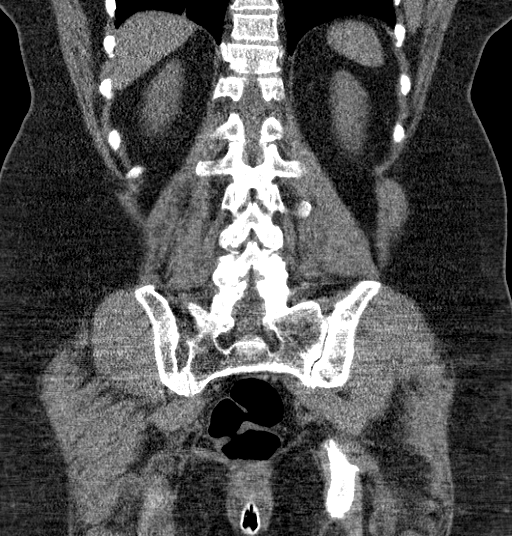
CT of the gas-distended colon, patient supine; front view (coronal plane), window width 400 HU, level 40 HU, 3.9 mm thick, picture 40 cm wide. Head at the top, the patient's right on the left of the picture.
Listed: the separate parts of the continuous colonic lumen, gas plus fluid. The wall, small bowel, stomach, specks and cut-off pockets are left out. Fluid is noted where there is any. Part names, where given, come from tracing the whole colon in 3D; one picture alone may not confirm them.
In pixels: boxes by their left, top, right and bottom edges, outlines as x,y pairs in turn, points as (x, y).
2 separate pieces of colon lumen.
| Part | Side | Place | Width |
| --- | --- | --- | --- |
| loop of colon | near the midline | outline (252,379,269,387,266,390,272,390,277,395,281,404,279,419,265,424,251,417,243,418,231,432,211,433,214,412,223,401,228,400,243,415,250,417,249,408,235,399,232,392,239,383,248,383,248,380) | 2.4 cm |
| rectum | near the midline | (l=223, t=431, r=277, b=457) | 2.0 cm |